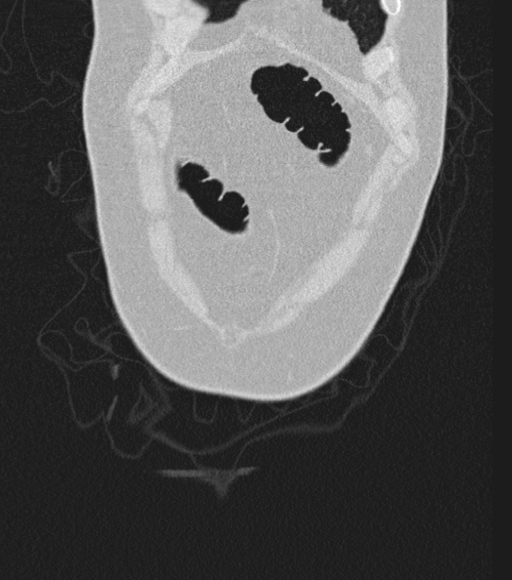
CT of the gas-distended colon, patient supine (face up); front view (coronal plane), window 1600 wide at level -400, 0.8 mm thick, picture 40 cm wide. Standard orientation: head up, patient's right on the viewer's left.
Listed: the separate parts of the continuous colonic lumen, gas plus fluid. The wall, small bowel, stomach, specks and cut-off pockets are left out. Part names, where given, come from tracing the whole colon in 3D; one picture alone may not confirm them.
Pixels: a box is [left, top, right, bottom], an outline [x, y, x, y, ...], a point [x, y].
2 separate pieces of colon lumen.
1. Transverse colon, on the patient's right: outline [188, 163, 198, 165, 206, 172, 207, 176, 202, 178, 201, 182, 212, 179, 220, 182, 221, 192, 218, 201, 221, 201, 226, 193, 232, 192, 243, 199, 241, 207, 247, 207, 247, 214, 242, 218, 243, 222, 246, 221, 242, 230, 229, 231, 222, 228, 203, 213, 185, 189, 180, 188, 179, 170]; 2.3 cm wide; gas only.
2. Transverse colon, on the patient's left: outline [287, 64, 307, 73, 303, 81, 315, 79, 320, 88, 313, 94, 329, 93, 333, 98, 330, 105, 337, 103, 346, 116, 349, 126, 344, 130, 349, 138, 345, 150, 333, 163, 320, 159, 321, 154, 332, 151, 321, 149, 322, 141, 313, 149, 301, 140, 298, 133, 303, 125, 293, 131, 286, 126, 290, 116, 281, 122, 269, 117, 258, 93, 251, 87, 257, 70]; 3.7 cm wide; gas-filled, no fluid.